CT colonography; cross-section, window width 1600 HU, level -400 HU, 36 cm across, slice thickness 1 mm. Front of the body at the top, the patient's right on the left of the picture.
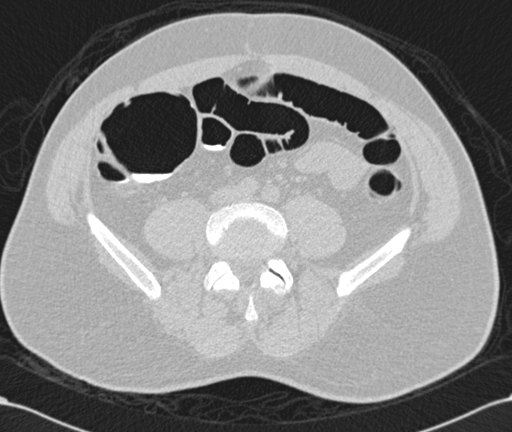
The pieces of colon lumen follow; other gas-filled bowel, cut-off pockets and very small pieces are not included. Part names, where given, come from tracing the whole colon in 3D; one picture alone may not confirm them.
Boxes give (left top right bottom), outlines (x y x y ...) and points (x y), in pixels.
The fluid lies against the back wall of the bowel, so the patient is supine (face up).
Level: about 1 cm below the top of the iliac crests. 3 separate pieces of colon lumen.
Cecum-ascending junction, on the patient's right, at (98 163 125 182): 0.9 cm wide, gas-filled, no fluid. Cecum, on the patient's right, at (101 93 196 181): 5.4 cm wide, fluid fills about 5%, tagged (800 HU), up to 7 mm deep, fluid at (132 172 170 181). Sigmoid-descending junction, on the patient's left, at (370 172 394 194): 1.5 cm wide, no fluid.